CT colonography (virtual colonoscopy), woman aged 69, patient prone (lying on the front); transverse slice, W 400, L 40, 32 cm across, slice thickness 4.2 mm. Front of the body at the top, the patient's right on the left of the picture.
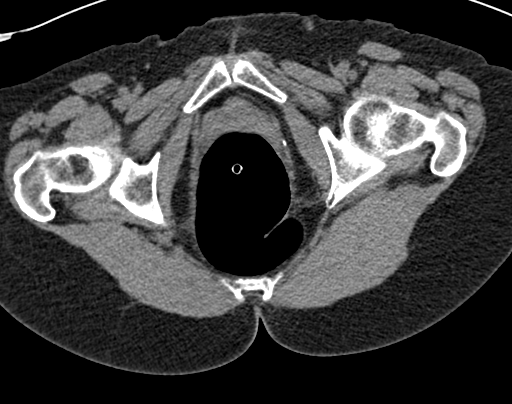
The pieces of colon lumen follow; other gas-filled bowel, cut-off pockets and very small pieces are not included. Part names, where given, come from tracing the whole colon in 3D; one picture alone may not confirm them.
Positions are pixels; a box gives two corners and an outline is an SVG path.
The slice lies about 14 cm below the iliac crests. Colon lumen: one piece.
1. Rectum, near the midline: x1=198 y1=135 x2=299 y2=273; 5.4 cm wide; filled with gas.